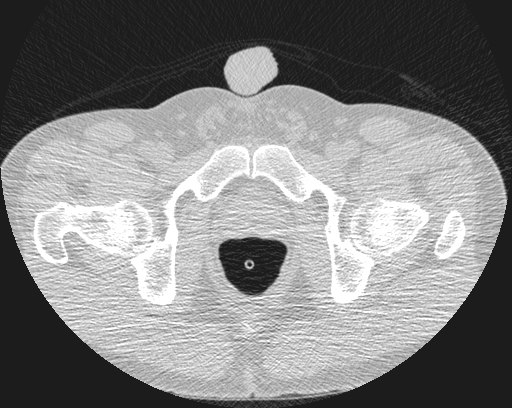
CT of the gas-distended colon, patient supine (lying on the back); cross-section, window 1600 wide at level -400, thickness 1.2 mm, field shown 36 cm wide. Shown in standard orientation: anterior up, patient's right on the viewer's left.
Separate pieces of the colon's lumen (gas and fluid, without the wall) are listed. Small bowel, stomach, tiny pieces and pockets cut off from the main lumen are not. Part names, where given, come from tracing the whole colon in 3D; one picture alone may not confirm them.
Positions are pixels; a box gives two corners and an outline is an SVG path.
Level: about 17 cm below the iliac crests. One piece of colon lumen.
1. Rectum, near the midline: x1=219 y1=238 x2=285 y2=292; 3.6 cm wide; gas only.